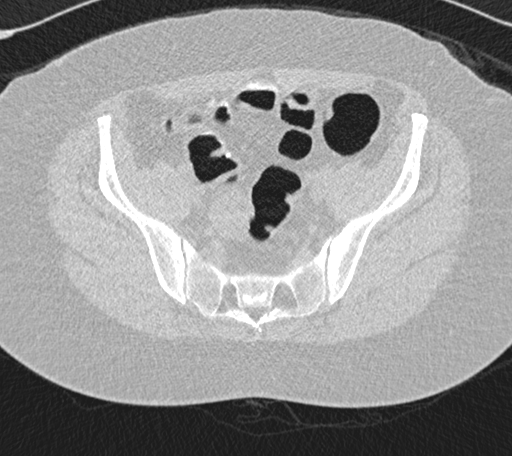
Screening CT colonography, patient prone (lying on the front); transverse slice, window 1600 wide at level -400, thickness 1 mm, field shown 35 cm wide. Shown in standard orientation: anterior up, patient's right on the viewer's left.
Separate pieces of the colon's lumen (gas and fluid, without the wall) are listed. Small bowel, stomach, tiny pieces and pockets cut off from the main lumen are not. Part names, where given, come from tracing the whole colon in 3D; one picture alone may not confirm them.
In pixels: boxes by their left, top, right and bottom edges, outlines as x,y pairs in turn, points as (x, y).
Level: about 7 cm below the top of the iliac crests. Colon lumen: 4 pieces.
Sigmoid colon, on the patient's right, at outline (198,136,213,137,218,142,219,146,209,152,207,156,209,158,216,159,224,156,233,162,235,166,211,179,202,181,196,175,189,148,189,144): 1.5 cm wide, gas, with bright residue at its wall. Cecum, near the midline, at (l=216, t=102, r=228, b=120): 0.6 cm wide, a trace of fluid. Sigmoid colon, near the midline, at outline (271,166,295,174,300,185,290,193,285,192,283,200,288,210,277,224,266,223,263,229,268,235,258,238,250,231,251,222,256,215,252,197,253,187,263,172): 2.2 cm wide, gas-filled, no fluid. Sigmoid colon, on the patient's left, at (l=323, t=94, r=378, b=154): 3.0 cm wide, gas only.